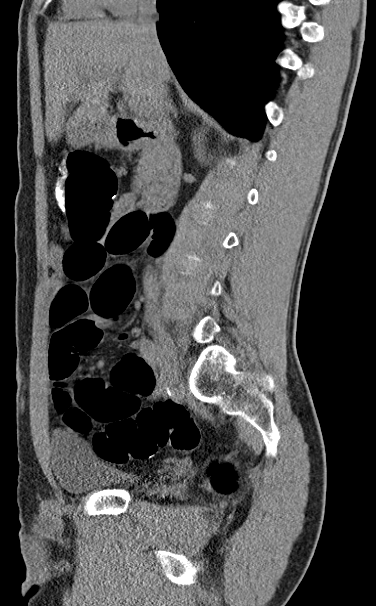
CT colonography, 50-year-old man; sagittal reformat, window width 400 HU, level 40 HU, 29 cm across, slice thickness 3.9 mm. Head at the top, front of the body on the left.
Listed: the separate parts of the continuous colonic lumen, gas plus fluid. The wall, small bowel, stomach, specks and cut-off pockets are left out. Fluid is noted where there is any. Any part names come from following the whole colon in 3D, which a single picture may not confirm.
In pixels: boxes by their left, top, right and bottom edges, outlines as x,y pairs in turn, points as (x, y).
Patient prone (face down): fluid settles along the anterior wall.
The plane lies 3 cm right of the midline. 4 separate pieces of colon lumen.
1. Transverse colon: (l=55, t=153, r=116, b=240); 4.3 cm wide; about 10% fluid, near 190 HU, up to 12 mm deep, fluid at (l=55, t=160, r=69, b=211).
2. Sigmoid colon: outline (86,380,98,380,101,382,104,391,111,389,119,394,136,398,138,401,137,407,133,412,121,418,112,420,97,418,77,398,78,389); 2.3 cm wide.
3. Sigmoid colon: outline (167,401,182,407,187,420,196,428,199,436,195,445,174,446,171,437,176,428,171,426,166,428,165,442,161,445,156,440,155,450,146,457,135,457,128,449,124,461,118,462,100,455,95,447,95,438,103,434,109,440,108,426,132,421,134,428,139,430,137,419,141,412,148,408,154,412,157,403); 2.1 cm wide.
4. Rectum: (l=215, t=471, r=231, b=488); 1.1 cm wide.